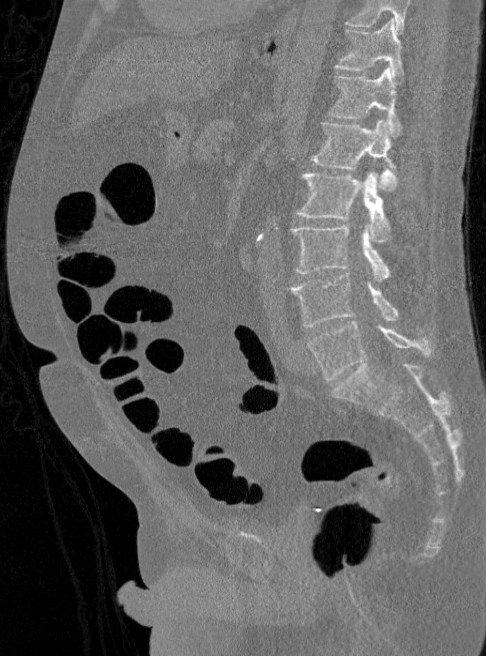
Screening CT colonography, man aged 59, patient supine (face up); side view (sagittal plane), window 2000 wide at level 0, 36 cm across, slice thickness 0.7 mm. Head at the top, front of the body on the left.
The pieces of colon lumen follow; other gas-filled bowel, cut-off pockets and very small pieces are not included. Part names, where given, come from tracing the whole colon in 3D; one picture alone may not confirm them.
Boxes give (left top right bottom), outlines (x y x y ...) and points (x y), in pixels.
The plane lies in the midline. Colon lumen: 4 pieces.
Colonic loop at (100 164 154 224): 3.5 cm wide, no fluid. Colonic loop at outline (218 459 230 460 233 463 232 477 237 479 243 477 249 492 252 485 254 484 256 487 257 485 262 493 261 498 256 502 253 500 252 503 247 503 245 496 243 500 228 503 223 499 210 496 210 491 197 477 195 468 197 464 199 466 201 463): 2.3 cm wide, no fluid. Colonic loop at (302 441 371 481): 3.0 cm wide, filled with gas. Colonic loop at outline (356 504 358 509 364 509 377 519 370 523 368 547 362 559 354 564 347 561 344 551 340 559 341 568 328 575 314 557 314 540 322 532 323 522 330 510 337 506 339 508): 3.4 cm wide, filled with gas.